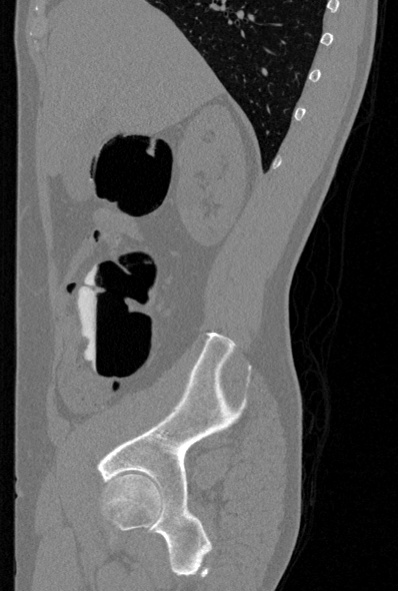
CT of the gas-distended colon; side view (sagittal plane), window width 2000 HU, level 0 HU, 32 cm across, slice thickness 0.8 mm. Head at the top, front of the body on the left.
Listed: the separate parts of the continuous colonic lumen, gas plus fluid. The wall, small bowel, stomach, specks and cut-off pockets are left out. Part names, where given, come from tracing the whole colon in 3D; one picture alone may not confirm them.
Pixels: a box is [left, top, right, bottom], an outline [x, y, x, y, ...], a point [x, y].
Patient prone: fluid settles along the anterior wall.
The plane lies 7 cm right of the midline. The open lumen of the colon shows in 2 places.
| Part | Place | Width | Content |
| --- | --- | --- | --- |
| stretch from the ascending colon to the cecum | [77, 253, 155, 376] | 5.1 cm | 20% of it is fluid, contrast-tagged, about 560 HU, up to 20 mm deep, fluid at [77, 265, 101, 367] |
| right colic (hepatic) flexure | [88, 136, 171, 216] | 4.7 cm | almost all gas |